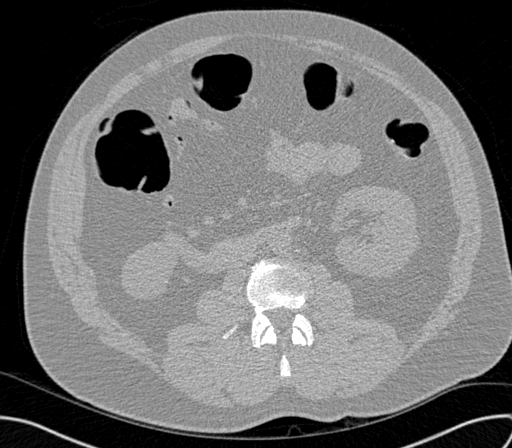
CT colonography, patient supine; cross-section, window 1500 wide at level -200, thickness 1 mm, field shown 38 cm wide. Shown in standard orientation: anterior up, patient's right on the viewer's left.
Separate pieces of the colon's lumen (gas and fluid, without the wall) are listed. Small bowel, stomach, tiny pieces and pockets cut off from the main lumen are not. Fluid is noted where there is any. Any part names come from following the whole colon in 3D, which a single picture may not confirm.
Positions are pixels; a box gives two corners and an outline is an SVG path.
Height: about 6 cm above the top of the iliac crests. 4 separate pieces of colon lumen.
Ascending colon near the right colic (hepatic) flexure, on the patient's right, at x1=95 y1=110 x2=169 y2=192: 4.0 cm wide. Transverse colon, on the patient's right, at x1=192 y1=54 x2=251 y2=110: 3.3 cm wide. Transverse colon, on the patient's left, at x1=304 y1=63 x2=336 y2=109: 2.4 cm wide. Descending colon, on the patient's left, at outline M394 120H398V123L396 124L398 127L407 124H421L426 128L427 137L419 144V152L417 155H410L411 150L409 147L397 144L396 141L387 134V127Z: 1.8 cm wide.